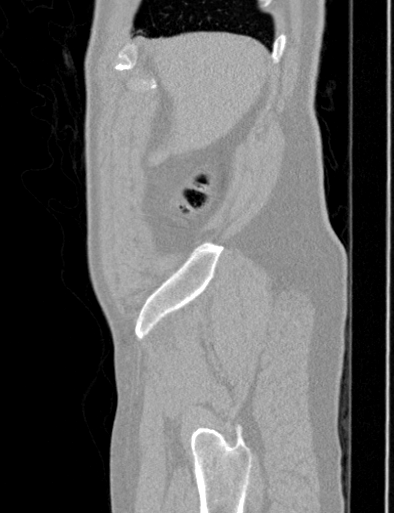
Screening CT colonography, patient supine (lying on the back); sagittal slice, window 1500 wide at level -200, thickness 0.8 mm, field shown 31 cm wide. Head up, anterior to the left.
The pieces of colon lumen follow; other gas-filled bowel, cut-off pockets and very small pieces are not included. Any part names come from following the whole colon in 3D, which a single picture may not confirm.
In pixels: boxes by their left, top, right and bottom edges, outlines as x,y pairs in turn, points as (x, y).
The plane lies 13 cm right of the midline. One piece of colon lumen.
1. Ascending colon near the hepatic flexure: (l=186, t=190, r=203, b=205); 0.7 cm wide; no fluid.